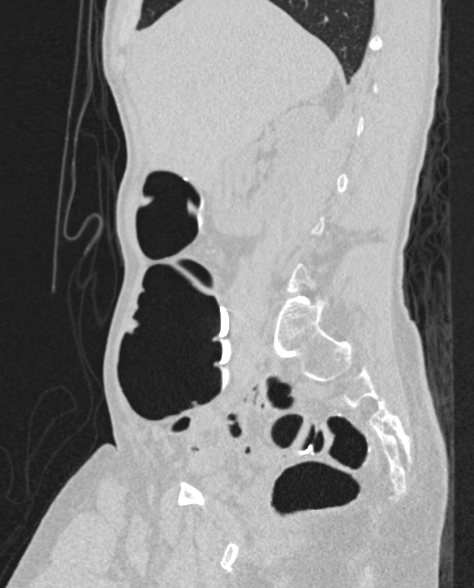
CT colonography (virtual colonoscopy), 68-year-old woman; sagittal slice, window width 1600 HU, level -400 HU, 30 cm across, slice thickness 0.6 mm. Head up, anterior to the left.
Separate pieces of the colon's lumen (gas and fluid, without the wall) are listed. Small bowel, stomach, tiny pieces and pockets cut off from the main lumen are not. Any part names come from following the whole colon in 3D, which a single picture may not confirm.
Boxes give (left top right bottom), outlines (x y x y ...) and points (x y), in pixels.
Position: supine (face up), as the fluid layers on the posterior side.
The plane lies 4 cm right of the midline. Colon lumen: 8 pieces.
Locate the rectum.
(272 462 358 513), 2.9 cm wide, gas only.
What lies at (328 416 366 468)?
Sigmoid colon, 2.0 cm wide, filled with gas.
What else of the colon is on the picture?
Cecum near the ascending colon, (118 264 229 419), 6.0 cm wide, fluid fills about 5%, contrast-tagged, about 1540 HU, fluid at (213 306 229 387).
Transverse colon running into the right colic (hepatic) flexure, (137 172 203 259), 3.4 cm wide, a little fluid, contrast-tagged, about 330 HU, up to 5 mm deep, fluid at (196 201 203 227).
Ascending colon near the cecum, (181 260 210 285), 0.7 cm wide, filled with gas.
Sigmoid colon, (268 378 291 408), 1.2 cm wide, filled with gas.
Sigmoid colon, (272 415 301 446), 1.5 cm wide, no fluid.
Sigmoid colon, (304 427 322 451), 0.6 cm wide, gas-filled; some tagged residue lies along the wall.